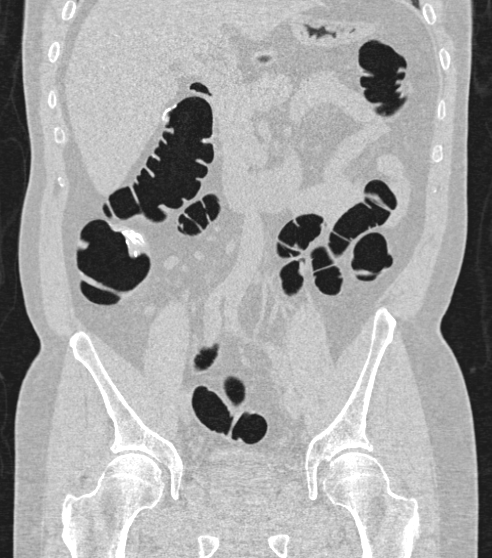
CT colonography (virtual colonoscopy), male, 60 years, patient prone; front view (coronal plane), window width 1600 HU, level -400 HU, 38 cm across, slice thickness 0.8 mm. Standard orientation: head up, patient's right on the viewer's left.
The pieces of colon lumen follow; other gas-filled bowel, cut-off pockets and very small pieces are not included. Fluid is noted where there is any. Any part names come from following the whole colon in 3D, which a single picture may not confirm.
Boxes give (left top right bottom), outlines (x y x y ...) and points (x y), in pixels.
8 separate pieces of colon lumen.
1. Ascending colon near the cecum, on the patient's right: outline (94 220 102 220 111 230 121 233 130 258 141 255 147 257 148 269 142 280 131 289 118 290 107 286 79 268 78 251 87 249 90 244 81 238 81 232); 3.4 cm wide; gas-filled; some tagged residue lies along the wall.
2. Upper cecum or lowest ascending colon, on the patient's right: outline (82 282 99 290 109 292 115 295 118 299 115 302 111 303 94 302 83 293 81 288); 1.1 cm wide.
3. Transverse colon running into the right colic (hepatic) flexure, on the patient's right: outline (189 97 205 100 211 112 211 133 199 141 211 144 212 159 194 160 206 167 202 177 194 178 199 182 196 193 189 199 182 197 181 205 175 208 158 204 156 207 164 215 159 220 148 217 141 208 127 217 119 217 110 196 128 187 134 202 140 205 134 188 139 183 137 177 143 169 152 178 155 176 147 166 148 159 161 160 155 151 160 141 167 144 163 133 173 134 175 130 167 127 170 113); 3.1 cm wide; gas-filled; some tagged residue lies along the wall.
4. Sigmoid colon, on the patient's right: outline (198 387 204 387 207 391 214 393 226 407 228 416 232 418 226 433 211 429 197 416 192 401 194 392); 2.2 cm wide.
5. Sigmoid colon near the rectum, near the midline: (225 379 243 403); 1.4 cm wide.
6. Sigmoid colon, near the midline: (232 414 266 442); 2.0 cm wide.
7. Descending colon, on the patient's left: (352 233 391 272); 2.5 cm wide.
8. Descending colon running into the splenic flexure, on the patient's left: (359 41 405 114); 2.5 cm wide.